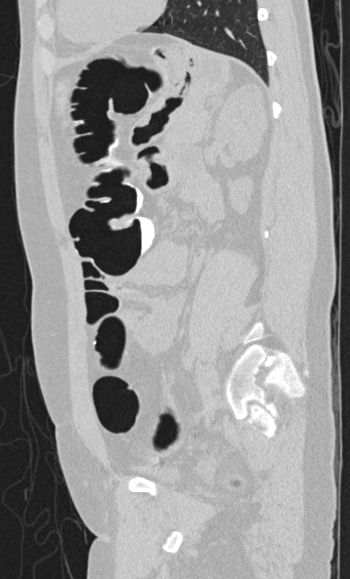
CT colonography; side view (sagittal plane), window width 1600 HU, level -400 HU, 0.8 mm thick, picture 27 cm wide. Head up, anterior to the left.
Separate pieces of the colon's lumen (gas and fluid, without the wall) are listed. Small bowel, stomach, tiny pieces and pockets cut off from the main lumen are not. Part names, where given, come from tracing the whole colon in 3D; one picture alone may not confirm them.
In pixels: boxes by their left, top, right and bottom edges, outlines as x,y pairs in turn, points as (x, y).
The fluid lies against the posterior wall of the bowel, so the patient is supine.
The plane lies 5 cm left of the midline. 5 separate pieces of colon lumen.
Transverse colon at outline (117,169,126,171,120,183,139,191,138,213,151,222,153,237,126,272,113,275,104,272,91,256,79,253,75,242,80,238,71,235,69,224,79,209,95,210,86,205,87,201,108,203,112,199,90,197,88,191,99,186,101,182,96,180,99,175) (less an island that is not lumen, at outline (125,212,134,212,138,218,135,219,133,224,127,229,111,231,106,221,110,217,119,216)): 3.4 cm wide, about 10% fluid, tagged (730 HU), fluid at outline (136,189,139,191,141,195,141,204,138,209,138,213,142,217,148,219,153,226,152,241,144,252,140,252,140,223,135,213,133,212,136,207). Transverse colon near the splenic flexure at outline (96,59,113,59,128,69,143,68,156,73,160,83,154,90,143,83,147,96,144,105,133,113,115,111,113,98,107,99,105,114,113,126,112,141,105,155,84,162,80,156,86,152,77,152,74,142,93,132,77,132,76,128,85,121,73,118,72,112,77,109,72,106,79,102,72,101,72,96,75,89,87,88,78,85,80,75): 3.0 cm wide, gas, with bright residue at its wall. Sigmoid colon at (l=93, t=377, r=138, b=432): 3.2 cm wide, no fluid. Sigmoid colon at (l=96, t=317, r=124, b=368): 2.1 cm wide, filled with gas. Sigmoid colon at (l=154, t=414, r=176, b=448): 1.5 cm wide, gas-filled, no fluid.